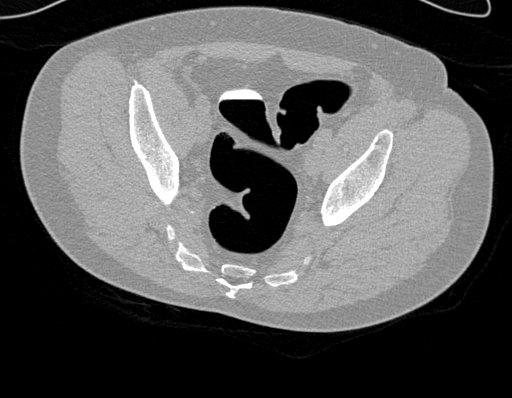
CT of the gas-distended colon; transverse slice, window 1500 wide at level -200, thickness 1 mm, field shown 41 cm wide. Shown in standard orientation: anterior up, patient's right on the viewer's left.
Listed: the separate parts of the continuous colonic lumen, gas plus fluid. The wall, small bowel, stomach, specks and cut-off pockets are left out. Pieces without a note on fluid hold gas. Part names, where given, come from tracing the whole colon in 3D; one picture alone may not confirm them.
Boxes give (left top right bottom), outlines (x y x y ...) and points (x y), in pixels.
Position: prone, as the fluid layers on the front side.
Height: about 10 cm below the iliac crests. Colon lumen: 3 pieces.
Stretch from the rectum to the sigmoid colon, near the midline, at outline (221 133 231 138 234 150 255 152 283 167 296 185 295 200 283 231 270 246 257 252 226 248 216 240 209 225 212 210 221 205 247 221 251 217 243 204 243 197 251 188 231 190 212 172 213 143): 3.7 cm wide. Sigmoid colon, near the midline, at outline (243 89 254 91 260 95 259 100 264 106 265 121 276 145 252 137 227 119 220 111 219 106 223 101 221 97 224 93): 3.0 cm wide, fluid fills about 20%, tagged bright, near 960 HU, up to 10 mm deep, fluid at (221 89 261 100). Sigmoid colon, on the patient's left, at outline (314 81 341 82 348 87 347 98 333 112 325 112 318 104 315 108 318 122 316 129 304 142 296 142 292 147 285 148 281 146 282 129 277 121 278 113 283 116 287 113 280 106 283 96 295 86): 2.6 cm wide.
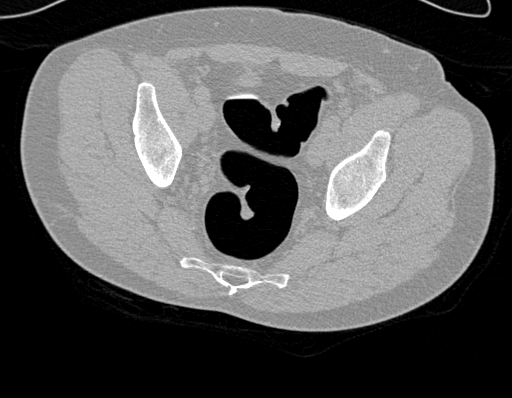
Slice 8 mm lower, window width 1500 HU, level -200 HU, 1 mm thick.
2 separate pieces of colon lumen.
Rectum near the sigmoid colon, across the midline, at (205 151 297 258): 3.9 cm wide. Sigmoid colon, near the midline, at outline (316 87 325 92 319 102 316 123 292 156 256 148 241 139 224 116 224 104 234 99 231 96 253 95 253 99 268 110 269 126 275 133 282 121 277 115 277 106 287 107 290 96): 3.0 cm wide, under 5% fluid, tagged bright, near 640 HU, up to 5 mm deep, fluid at (231 94 255 99).
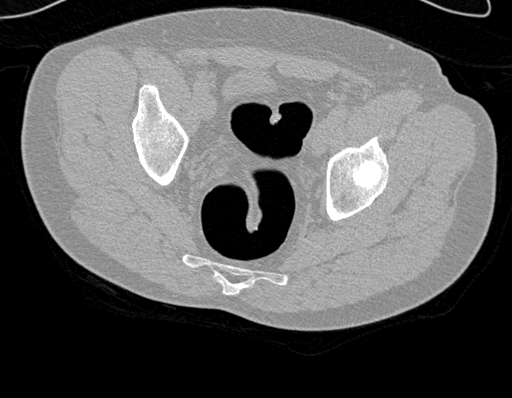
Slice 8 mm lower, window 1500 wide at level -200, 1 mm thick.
Colon lumen: 2 pieces.
Rectum near the sigmoid colon, near the midline, at (202 171 294 259): 3.6 cm wide. Sigmoid colon, near the midline, at (231 102 311 158): 3.0 cm wide.